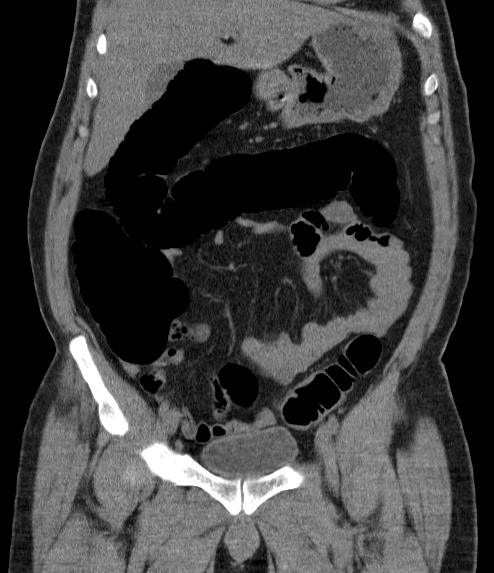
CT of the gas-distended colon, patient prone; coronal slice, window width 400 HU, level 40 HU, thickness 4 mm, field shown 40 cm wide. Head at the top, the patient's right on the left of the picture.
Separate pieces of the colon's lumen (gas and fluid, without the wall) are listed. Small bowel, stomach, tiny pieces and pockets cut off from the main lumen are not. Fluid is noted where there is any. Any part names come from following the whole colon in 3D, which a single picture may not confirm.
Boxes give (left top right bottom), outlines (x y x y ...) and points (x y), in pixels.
7 separate pieces of colon lumen.
1. Stretch from the ascending colon to the cecum, on the patient's right: outline (85 213 107 217 125 239 139 244 142 250 158 252 171 273 160 287 177 281 186 289 185 304 169 319 163 346 149 360 130 360 120 355 84 296 78 274 81 262 76 261 75 246 84 240 78 235 77 223); 6.2 cm wide.
2. Transverse colon, across the midline: outline (193 62 240 72 250 91 168 171 139 170 132 176 163 182 156 216 169 199 177 202 173 190 182 180 205 174 223 159 292 151 342 136 369 141 390 158 395 175 390 216 380 221 379 212 363 210 351 190 356 172 350 169 344 187 331 196 241 210 187 243 157 247 131 235 107 196 112 160 132 127); 4.7 cm wide.
3. Sigmoid colon, near the midline: (224 368 254 401); 1.8 cm wide.
4. Sigmoid colon, on the patient's left: (285 390 316 422); 1.8 cm wide.
5. Sigmoid colon, on the patient's left: outline (319 375 325 376 336 389 338 394 336 399 329 405 325 404 311 387 311 384); 1.4 cm wide.
6. Sigmoid colon, on the patient's left: outline (334 367 340 369 348 377 349 383 347 386 342 386 330 373 330 368); 0.9 cm wide.
7. Sigmoid colon, on the patient's left: (348 336 379 368); 2.2 cm wide.